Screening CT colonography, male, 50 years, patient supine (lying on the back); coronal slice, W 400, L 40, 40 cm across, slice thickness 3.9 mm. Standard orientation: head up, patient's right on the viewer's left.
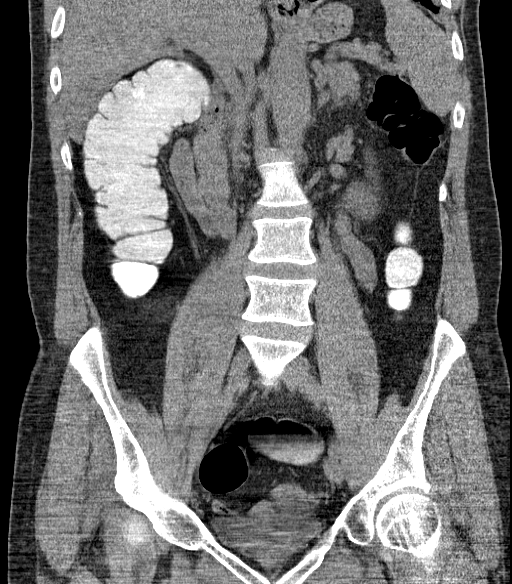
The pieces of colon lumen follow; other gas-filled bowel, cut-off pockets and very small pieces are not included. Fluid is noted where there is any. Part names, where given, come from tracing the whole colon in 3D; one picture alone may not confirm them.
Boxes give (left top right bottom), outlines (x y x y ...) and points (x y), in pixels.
8 separate pieces of colon lumen.
Loop of colon, on the patient's right, at outline (161 60 165 61 160 66 180 66 184 62 195 68 207 79 215 96 210 111 200 117 198 114 191 122 164 121 158 126 169 130 169 138 158 153 158 185 168 204 165 221 170 230 170 248 163 262 151 264 157 270 151 286 142 294 130 295 114 278 111 260 116 256 108 248 122 237 104 234 97 225 94 207 105 204 96 201 94 195 105 187 89 185 83 171 80 140 100 108 103 95 112 92 116 85 130 85 137 75): 6.0 cm wide, fluid-filled, almost no gas, tagged (230 HU). Loop of colon, on the patient's right, at (200 446 246 491): 3.3 cm wide. Loop of colon, near the midline, at outline (255 420 292 422 309 426 321 435 325 445 320 449 321 452 314 461 295 461 310 449 303 446 257 446 255 440 245 438 244 427): 2.0 cm wide, part gas, part fluid. Loop of colon, on the patient's left, at outline (382 77 398 79 408 87 413 95 408 95 407 93 404 95 402 93 396 95 392 99 391 105 395 107 399 103 405 103 408 105 406 108 399 112 392 110 372 119 368 116 367 112 375 101 374 95 377 91 377 82): 1.7 cm wide. Loop of colon, on the patient's left, at (384 116 404 129): 0.8 cm wide. Loop of colon, on the patient's left, at (386 249 421 308): 2.8 cm wide, fluid-filled, almost no gas, tagged bright, near 290 HU. Loop of colon, on the patient's left, at outline (421 112 414 117 413 120 419 122 425 115 432 115 439 123 440 131 436 133 424 132 422 135 427 140 437 143 427 153 412 155 407 152 410 141 407 140 403 146 397 147 391 141 390 133 408 127 411 121 406 119 412 118): 1.5 cm wide. Loop of colon, on the patient's left, at (396 224 410 243): 1.1 cm wide, filled with fluid, contrast-tagged, about 260 HU.